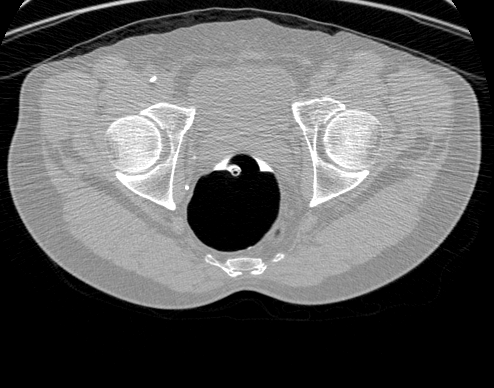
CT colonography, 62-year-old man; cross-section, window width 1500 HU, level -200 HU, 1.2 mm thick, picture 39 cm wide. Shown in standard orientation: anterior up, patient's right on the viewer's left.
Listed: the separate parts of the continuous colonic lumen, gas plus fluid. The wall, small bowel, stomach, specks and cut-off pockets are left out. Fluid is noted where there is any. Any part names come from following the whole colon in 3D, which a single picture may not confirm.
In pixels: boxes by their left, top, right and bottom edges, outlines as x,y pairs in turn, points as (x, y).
Position: prone (face down), as the fluid layers on the anterior side.
Level: about 14 cm below the top of the iliac crests. One piece of colon lumen.
1. Colonic loop, near the midline: (l=188, t=155, r=279, b=250); 5.8 cm wide; fluid fills about 5%, tagged bright, near 810 HU, up to 9 mm deep, fluid at (l=213, t=162, r=231, b=172) and (l=259, t=162, r=272, b=173).